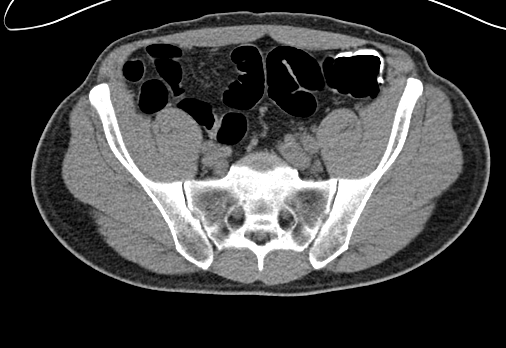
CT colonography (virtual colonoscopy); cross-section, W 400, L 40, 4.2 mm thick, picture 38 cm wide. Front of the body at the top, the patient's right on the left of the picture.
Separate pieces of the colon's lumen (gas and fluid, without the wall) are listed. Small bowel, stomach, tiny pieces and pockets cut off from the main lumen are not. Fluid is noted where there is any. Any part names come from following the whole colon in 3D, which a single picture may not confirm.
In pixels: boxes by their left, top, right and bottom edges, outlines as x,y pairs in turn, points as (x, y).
Position: prone (lying on the front), as the fluid layers on the anterior side.
Height: about 6 cm below the iliac crests. The open lumen of the colon shows in one place.
1. Sigmoid colon near the descending colon, on the patient's left: (l=325, t=50, r=379, b=95); 2.9 cm wide; fluid fills about 10%, tagged (970 HU), up to 7 mm deep, fluid at (l=337, t=50, r=378, b=58).
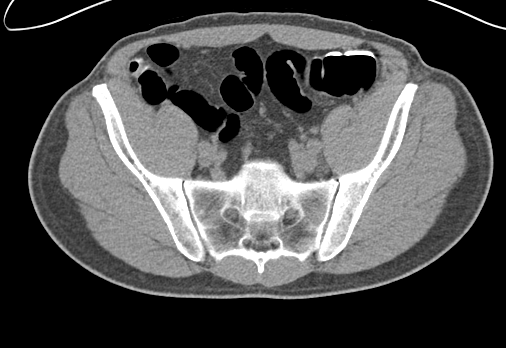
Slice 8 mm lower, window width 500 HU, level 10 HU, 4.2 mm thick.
The open lumen of the colon shows in 2 places.
1. Sigmoid colon, on the patient's left: (l=312, t=61, r=320, b=87); 0.6 cm wide.
2. Sigmoid colon near the descending colon, on the patient's left: (l=322, t=51, r=374, b=94); 2.8 cm wide; about 10% fluid, contrast-tagged, about 980 HU, up to 5 mm deep, fluid at (l=329, t=51, r=372, b=57).
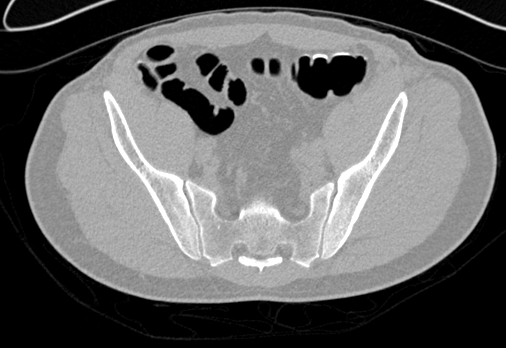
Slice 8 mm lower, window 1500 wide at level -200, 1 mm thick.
3 separate pieces of colon lumen.
1. Sigmoid colon, near the midline: (l=252, t=59, r=263, b=72); 0.8 cm wide.
2. Sigmoid colon, near the midline: (l=270, t=60, r=278, b=73); 0.7 cm wide.
3. Sigmoid colon, on the patient's left: (l=297, t=52, r=365, b=97); 2.8 cm wide; fluid fills about 5%, contrast-tagged, about 540 HU, up to 5 mm deep, fluid at (l=310, t=53, r=337, b=59).